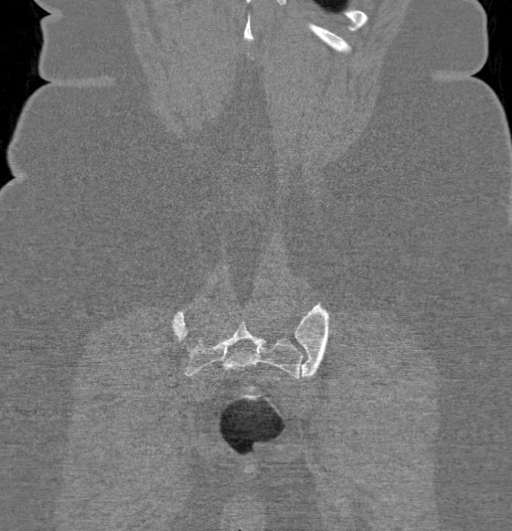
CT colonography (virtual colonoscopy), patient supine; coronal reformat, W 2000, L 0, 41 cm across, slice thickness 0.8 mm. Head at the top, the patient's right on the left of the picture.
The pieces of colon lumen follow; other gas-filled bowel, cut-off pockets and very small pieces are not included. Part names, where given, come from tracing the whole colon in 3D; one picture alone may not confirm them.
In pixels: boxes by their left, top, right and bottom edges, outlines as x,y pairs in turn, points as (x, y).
The open lumen of the colon shows in 2 places.
1. Colonic loop, near the midline: outline (261,397,267,399,280,416,277,417,281,419,281,428,276,433,267,431,275,435,267,441,253,442,245,449,235,448,227,438,230,440,232,435,226,436,223,431,229,429,234,430,232,434,238,434,236,431,246,432,249,429,235,425,232,428,223,426,222,420,226,420,226,425,235,421,241,423,238,418,263,424,263,419,254,419,263,414,277,416,272,411,263,412,262,409,254,412,259,415,250,414,250,409,272,408,265,406,264,402,257,405,254,401,251,404,248,401); 1.5 cm wide; both gas and fluid.
2. Colonic loop, near the midline: outline (236,400,239,402,237,402,237,404,242,405,244,407,245,405,248,407,247,409,244,407,243,409,247,411,248,416,251,416,245,417,242,414,240,416,236,414,233,417,235,419,233,420,232,415,226,416,225,418,223,417,225,416,223,415,224,413,228,411,226,409,229,408,228,406,232,406,233,404,234,405,235,403,232,402); 0.9 cm wide; both gas and fluid.